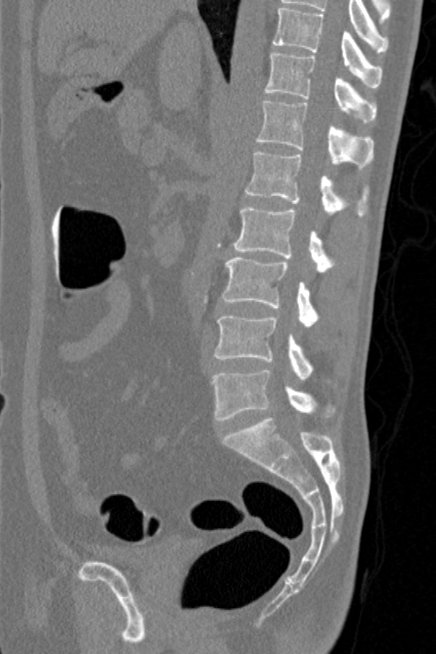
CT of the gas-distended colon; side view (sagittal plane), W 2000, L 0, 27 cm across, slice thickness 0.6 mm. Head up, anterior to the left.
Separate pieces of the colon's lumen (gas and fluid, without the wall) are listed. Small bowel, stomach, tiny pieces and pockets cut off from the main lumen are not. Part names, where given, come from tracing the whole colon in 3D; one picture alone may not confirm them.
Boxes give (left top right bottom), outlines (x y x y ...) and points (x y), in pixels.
The fluid lies against the front wall of the bowel, so the patient is prone (lying on the front).
The plane lies in the midline. Colon lumen: 5 pieces.
1. Colon: (52 207 124 288); 3.8 cm wide; 10% of it is fluid, contrast-tagged, about 690 HU, up to 7 mm deep, fluid at (52 209 62 276).
2. Colon: (101 496 142 540); 1.9 cm wide; gas only.
3. Rectum: (182 532 288 609); 3.9 cm wide; gas-filled, no fluid.
4. Colon: (192 501 241 529); 1.7 cm wide; gas only.
5. Colon: outline (252 483 268 484 290 497 301 519 301 531 297 536 281 536 271 527 266 526 260 516 250 513 243 493 248 484); 2.2 cm wide; gas only.